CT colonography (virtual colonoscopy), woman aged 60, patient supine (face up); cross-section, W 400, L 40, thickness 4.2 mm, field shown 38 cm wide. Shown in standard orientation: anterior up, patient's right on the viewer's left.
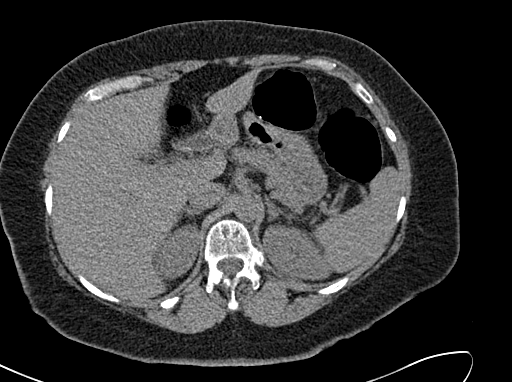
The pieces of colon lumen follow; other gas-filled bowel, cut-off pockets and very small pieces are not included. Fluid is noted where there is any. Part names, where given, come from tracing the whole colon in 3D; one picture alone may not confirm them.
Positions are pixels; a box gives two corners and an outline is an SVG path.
The slice lies about 13 cm above the iliac crests. 2 separate pieces of colon lumen.
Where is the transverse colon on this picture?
On the patient's left, x1=253 y1=72 x2=314 y2=128, 3.7 cm wide.
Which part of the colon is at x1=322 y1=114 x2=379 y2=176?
Descending colon running into the left colic (splenic) flexure, 3.3 cm wide.